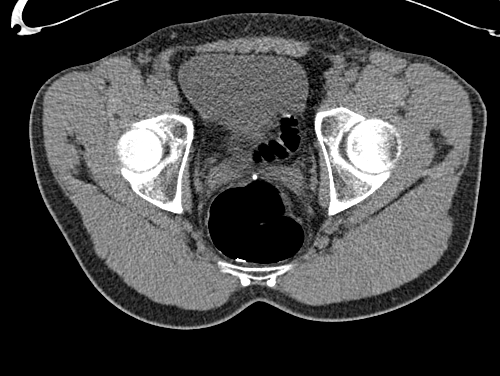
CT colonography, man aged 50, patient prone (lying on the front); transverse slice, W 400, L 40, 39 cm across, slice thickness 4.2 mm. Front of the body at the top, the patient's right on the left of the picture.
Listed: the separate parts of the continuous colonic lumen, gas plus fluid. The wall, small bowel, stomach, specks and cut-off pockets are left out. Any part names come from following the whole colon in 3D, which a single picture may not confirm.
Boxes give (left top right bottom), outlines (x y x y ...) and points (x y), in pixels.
Level: about 14 cm below the iliac crests. 3 separate pieces of colon lumen.
1. Rectum, near the midline: (209 184 302 261); 3.8 cm wide; no fluid.
2. Sigmoid colon, on the patient's left: (271 144 285 153); 0.6 cm wide; filled with gas.
3. Sigmoid colon, on the patient's left: (282 129 297 149); 0.9 cm wide; no fluid.
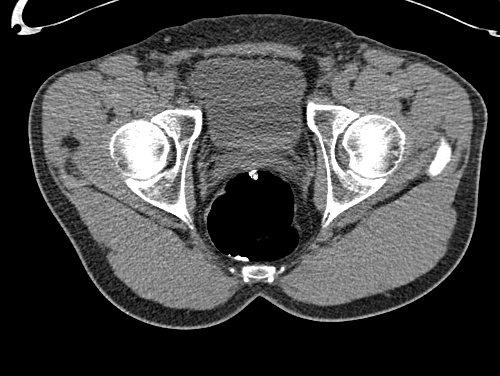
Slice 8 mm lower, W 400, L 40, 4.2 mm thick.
Colon lumen: one piece.
1. Rectum, near the midline: (208 173 295 259); 4.2 cm wide; gas-filled; some tagged residue lies along the wall.
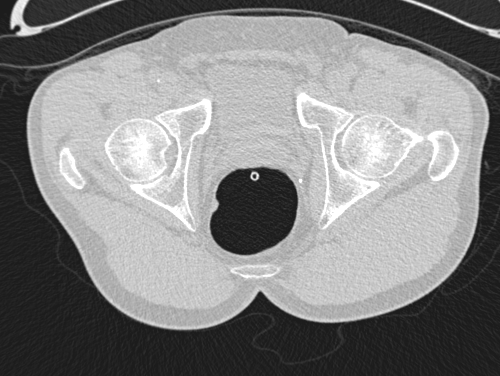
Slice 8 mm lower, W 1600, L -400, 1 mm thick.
The open lumen of the colon shows in one place.
1. Rectum, near the midline: (210 168 296 254); 6.0 cm wide; gas only.